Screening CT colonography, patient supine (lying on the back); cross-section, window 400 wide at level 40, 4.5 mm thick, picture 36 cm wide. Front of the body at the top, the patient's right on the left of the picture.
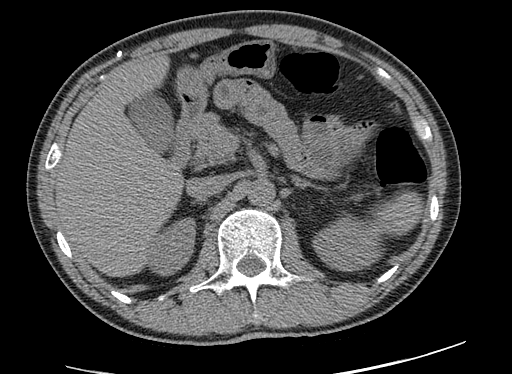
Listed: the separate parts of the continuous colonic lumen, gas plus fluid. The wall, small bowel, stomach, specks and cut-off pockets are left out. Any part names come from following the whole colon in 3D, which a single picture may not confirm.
In pixels: boxes by their left, top, right and bottom edges, outlines as x,y pairs in turn, points as (x, y).
Height: about 12 cm above the top of the iliac crests. The open lumen of the colon shows in 2 places.
Transverse colon, on the patient's left, at outline (309,54,327,54,334,58,337,63,334,80,320,91,316,91,314,88,315,79,306,78,297,80,288,75,284,69,283,65,287,58,296,55,297,67,304,57): 2.0 cm wide, gas only. Descending colon running into the splenic flexure, on the patient's left, at (l=377, t=129, r=425, b=185): 2.5 cm wide, gas only.